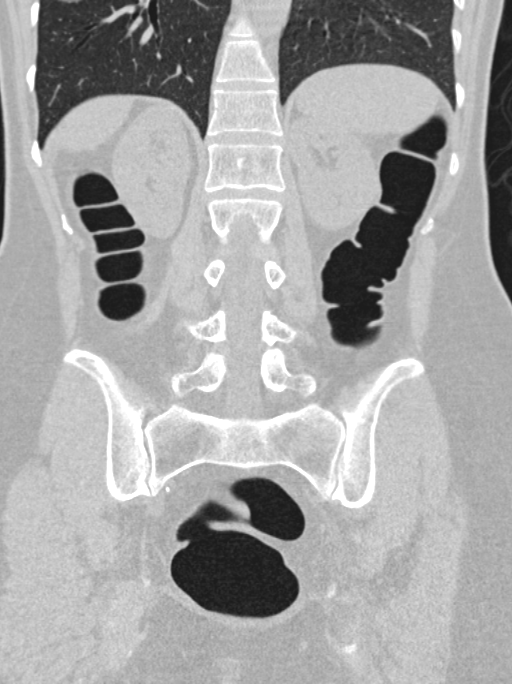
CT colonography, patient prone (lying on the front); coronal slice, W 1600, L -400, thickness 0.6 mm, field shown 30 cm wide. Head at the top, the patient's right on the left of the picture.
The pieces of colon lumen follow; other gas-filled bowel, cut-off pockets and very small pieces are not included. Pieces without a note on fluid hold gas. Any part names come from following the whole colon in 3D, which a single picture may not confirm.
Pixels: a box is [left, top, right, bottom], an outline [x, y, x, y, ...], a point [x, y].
The open lumen of the colon shows in 9 places.
| Part | Side | Place | Width |
| --- | --- | --- | --- |
| right colic (hepatic) flexure | on the patient's right | [74, 173, 117, 205] | 1.7 cm |
| ascending colon near the right colic (hepatic) flexure | on the patient's right | [81, 205, 133, 231] | 1.3 cm |
| ascending colon near the right colic (hepatic) flexure | on the patient's right | [94, 229, 143, 252] | 1.0 cm |
| ascending colon near the right colic (hepatic) flexure | on the patient's right | [97, 253, 140, 280] | 1.5 cm |
| ascending colon | on the patient's right | [99, 284, 143, 318] | 2.0 cm |
| rectum | near the midline | outline [209, 504, 218, 505, 231, 515, 226, 519, 206, 519, 209, 530, 250, 535, 280, 554, 297, 583, 296, 596, 287, 607, 264, 616, 216, 611, 203, 607, 178, 585, 172, 575, 172, 561, 190, 542, 189, 538, 178, 538, 179, 530] | 4.8 cm |
| upper rectum or lowest sigmoid colon | near the midline | outline [245, 479, 267, 479, 295, 502, 303, 517, 299, 536, 280, 538, 252, 525, 247, 502, 233, 492, 236, 483] | 2.5 cm |
| descending colon | on the patient's left | outline [389, 153, 430, 162, 433, 181, 406, 238, 407, 247, 393, 278, 381, 278, 381, 286, 366, 287, 368, 292, 380, 295, 375, 302, 380, 316, 365, 325, 375, 332, 360, 342, 343, 343, 333, 335, 328, 317, 329, 310, 340, 304, 324, 298, 322, 274, 332, 251, 340, 244, 349, 240, 355, 247, 362, 247, 356, 236, 369, 210, 397, 212, 392, 205, 381, 202, 380, 171] | 2.9 cm |
| descending colon near the splenic flexure | on the patient's left | outline [434, 117, 440, 119, 445, 128, 444, 142, 440, 148, 436, 150, 434, 156, 431, 157, 424, 153, 403, 148, 402, 141] | 1.6 cm |